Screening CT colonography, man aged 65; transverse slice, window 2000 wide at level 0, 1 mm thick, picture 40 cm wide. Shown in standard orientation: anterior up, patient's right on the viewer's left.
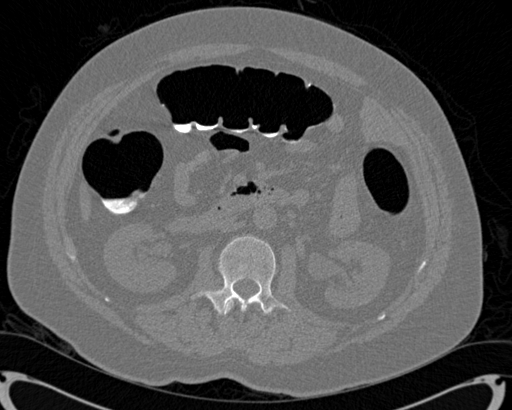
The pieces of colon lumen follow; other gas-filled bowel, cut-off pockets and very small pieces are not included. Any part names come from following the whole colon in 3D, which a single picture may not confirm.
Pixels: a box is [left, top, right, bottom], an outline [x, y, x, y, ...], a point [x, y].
Patient supine (face up): fluid settles along the back wall.
The slice lies about 7 cm above the top of the iliac crests. The open lumen of the colon shows in 3 places.
Ascending colon, on the patient's right, at [83, 132, 162, 214]: 4.2 cm wide, about 10% fluid, contrast-tagged, about 850 HU, up to 15 mm deep, fluid at [103, 196, 133, 214]. Transverse colon, across the midline, at [157, 65, 332, 139]: 4.5 cm wide, fluid fills about 5%, tagged (1470 HU), up to 9 mm deep, fluid at [174, 121, 215, 131] and [262, 130, 278, 137]. Descending colon, on the patient's left, at [364, 149, 407, 212]: 3.0 cm wide, gas-filled, no fluid.